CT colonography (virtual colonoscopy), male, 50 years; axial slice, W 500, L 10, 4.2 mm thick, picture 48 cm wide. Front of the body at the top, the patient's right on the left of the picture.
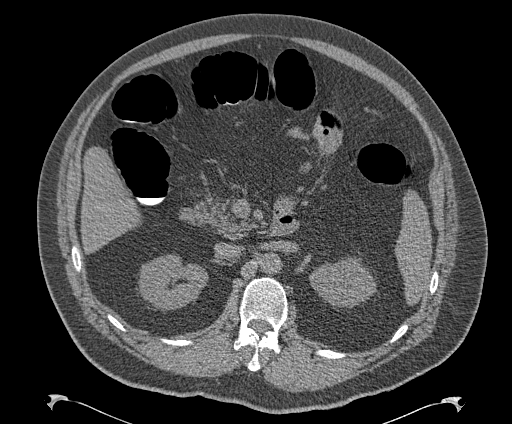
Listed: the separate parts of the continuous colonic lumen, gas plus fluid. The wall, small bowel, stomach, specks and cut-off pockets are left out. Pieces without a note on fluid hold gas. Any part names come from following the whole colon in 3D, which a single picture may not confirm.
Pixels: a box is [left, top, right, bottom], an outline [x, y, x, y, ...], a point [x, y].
Patient supine: fluid settles along the back wall.
The slice lies about 12 cm above the top of the iliac crests. The open lumen of the colon shows in 6 places.
1. Transverse colon, on the patient's right: [113, 75, 175, 122]; 3.8 cm wide.
2. Hepatic flexure, on the patient's right: [113, 129, 168, 203]; 4.3 cm wide; about 5% fluid, contrast-tagged, about 700 HU, up to 8 mm deep, fluid at [137, 196, 162, 203].
3. Transverse colon, on the patient's right: [193, 53, 255, 106]; 4.0 cm wide.
4. Transverse colon, near the midline: [256, 67, 267, 97]; 0.9 cm wide.
5. Transverse colon, on the patient's left: [275, 50, 314, 107]; 3.4 cm wide.
6. Descending colon, on the patient's left: [359, 145, 403, 182]; 3.3 cm wide.
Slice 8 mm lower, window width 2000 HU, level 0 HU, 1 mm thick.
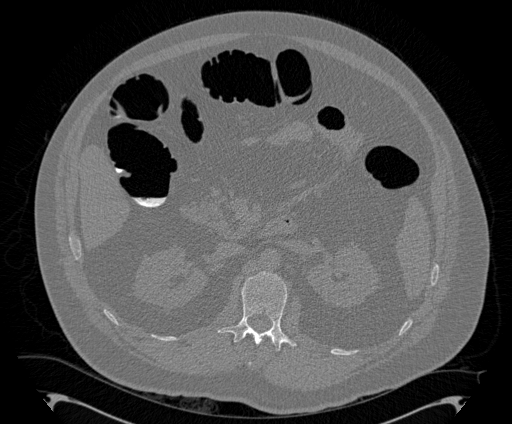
The open lumen of the colon shows in 6 places.
1. Hepatic flexure, on the patient's right: outline [123, 123, 156, 138, 175, 161, 175, 170, 168, 174, 167, 193, 158, 205, 138, 203, 120, 182, 121, 177, 129, 178, 132, 173, 115, 165, 108, 145, 108, 133]; 4.0 cm wide; fluid fills about 5%, tagged bright, near 680 HU, up to 10 mm deep, fluid at [132, 196, 165, 206].
2. Transverse colon, on the patient's right: [113, 74, 167, 119]; 3.5 cm wide.
3. Transverse colon, near the midline: [202, 50, 280, 106]; 4.1 cm wide.
4. Transverse colon, on the patient's left: [276, 50, 310, 96]; 2.9 cm wide.
5. Transverse colon, on the patient's left: [293, 92, 310, 103]; 0.4 cm wide.
6. Descending colon, on the patient's left: [365, 146, 418, 188]; 3.4 cm wide.
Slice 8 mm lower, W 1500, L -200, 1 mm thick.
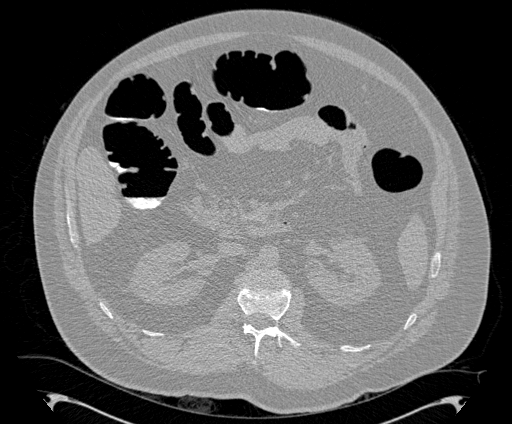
4 separate pieces of colon lumen.
1. Hepatic flexure running into the ascending colon, on the patient's right: outline [130, 122, 146, 128, 156, 140, 161, 139, 159, 149, 167, 147, 170, 154, 166, 158, 174, 158, 177, 165, 162, 168, 175, 174, 163, 198, 151, 208, 138, 208, 125, 199, 122, 189, 127, 187, 127, 183, 118, 178, 125, 173, 137, 173, 140, 168, 124, 167, 118, 161, 110, 160, 108, 156, 113, 151, 105, 146, 103, 130, 106, 126]; 3.8 cm wide; about 10% fluid, tagged (630 HU), up to 12 mm deep, fluid at [125, 196, 163, 208].
2. Transverse colon near the hepatic flexure, on the patient's right: [106, 74, 165, 118]; 3.6 cm wide.
3. Transverse colon, across the midline: [214, 51, 310, 109]; 3.8 cm wide; gas-filled; some tagged residue lies along the wall.
4. Descending colon, on the patient's left: [372, 149, 422, 191]; 3.2 cm wide.